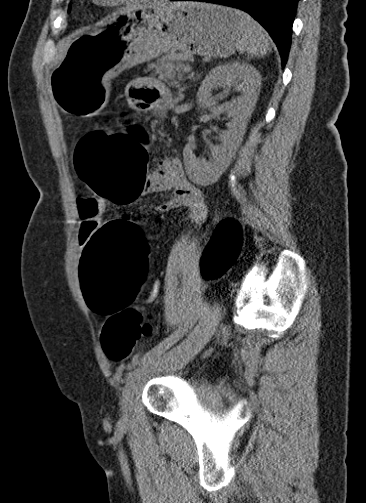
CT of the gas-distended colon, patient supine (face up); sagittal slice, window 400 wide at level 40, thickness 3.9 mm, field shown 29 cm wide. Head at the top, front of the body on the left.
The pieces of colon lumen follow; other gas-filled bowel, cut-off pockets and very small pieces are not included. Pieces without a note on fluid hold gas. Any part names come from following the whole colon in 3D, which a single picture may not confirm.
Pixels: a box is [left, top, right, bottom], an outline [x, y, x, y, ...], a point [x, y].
The plane lies 5 cm left of the midline. Colon lumen: 4 pieces.
1. Colonic loop: [75, 133, 146, 203]; 4.7 cm wide.
2. Colonic loop: [79, 221, 146, 312]; 5.0 cm wide.
3. Colonic loop: [101, 311, 139, 358]; 2.5 cm wide.
4. Colonic loop: [202, 221, 240, 276]; 2.2 cm wide.